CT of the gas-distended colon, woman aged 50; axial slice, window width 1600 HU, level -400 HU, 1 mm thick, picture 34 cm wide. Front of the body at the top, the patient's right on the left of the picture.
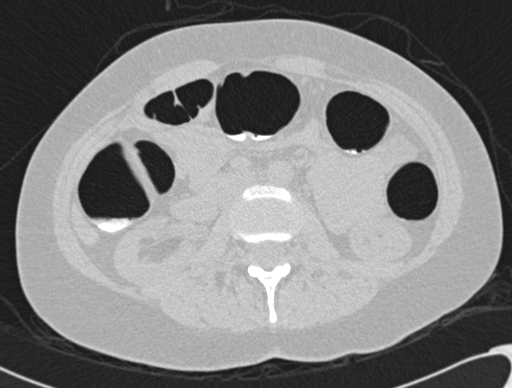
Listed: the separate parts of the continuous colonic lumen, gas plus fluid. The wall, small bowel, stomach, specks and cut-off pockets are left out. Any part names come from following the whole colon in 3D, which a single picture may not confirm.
Boxes give (left top right bottom), outlines (x y x y ...) and points (x y), in pixels.
Position: supine (face up), as the fluid layers on the posterior side.
Height: about 8 cm above the iliac crests. The open lumen of the colon shows in 5 places.
Cecum-ascending junction, on the patient's right, at (79 144 148 231): 3.9 cm wide, 15% of it is fluid, contrast-tagged, about 370 HU, up to 10 mm deep, fluid at (90 217 138 231). Cecum, on the patient's right, at outline (140 141 146 141 156 145 170 159 173 167 173 178 170 186 163 192 158 190 142 161 139 154 141 152 136 146): 1.7 cm wide, gas-filled, no fluid. Transverse colon, near the midline, at (216 72 299 140): 4.2 cm wide, about 5% fluid, tagged bright, near 430 HU, up to 7 mm deep, fluid at (228 130 270 140). Transverse colon near the left colic (splenic) flexure, on the patient's left, at (326 92 388 151): 3.6 cm wide, gas only. Descending colon, on the patient's left, at (387 163 436 219): 3.3 cm wide, gas only.